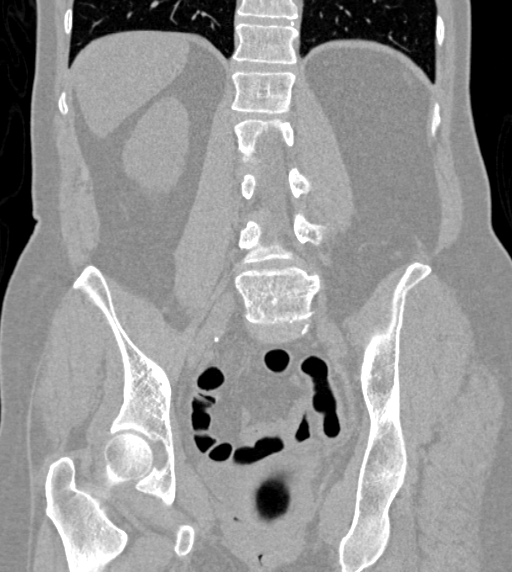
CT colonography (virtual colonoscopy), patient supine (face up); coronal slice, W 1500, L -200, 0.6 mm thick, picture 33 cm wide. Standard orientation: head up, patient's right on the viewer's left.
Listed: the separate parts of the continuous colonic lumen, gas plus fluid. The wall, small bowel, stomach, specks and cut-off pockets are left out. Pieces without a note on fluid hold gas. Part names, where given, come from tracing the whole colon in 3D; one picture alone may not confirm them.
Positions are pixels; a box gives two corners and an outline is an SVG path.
Colon lumen: 3 pieces.
1. Rectum, near the midline: x1=258 y1=483 x2=286 y2=516; 1.7 cm wide.
2. Colonic loop, near the midline: x1=265 y1=350 x2=288 y2=370; 1.4 cm wide.
3. Colonic loop, on the patient's left: outline M311 356L321 360L326 366V386L334 401V412L339 428L335 435H328L325 432L324 420L326 413L316 410L314 406V396L317 392L315 387L316 382L313 376L302 369L303 362Z; 1.3 cm wide.